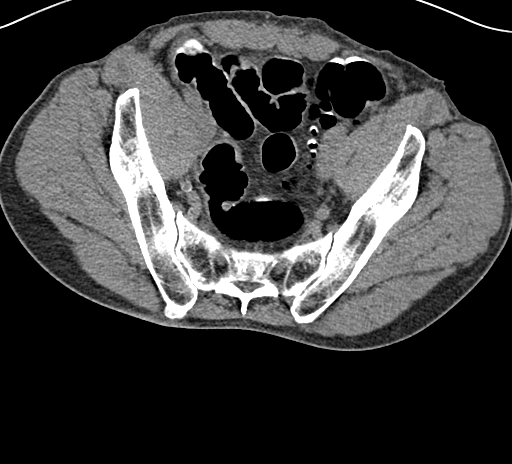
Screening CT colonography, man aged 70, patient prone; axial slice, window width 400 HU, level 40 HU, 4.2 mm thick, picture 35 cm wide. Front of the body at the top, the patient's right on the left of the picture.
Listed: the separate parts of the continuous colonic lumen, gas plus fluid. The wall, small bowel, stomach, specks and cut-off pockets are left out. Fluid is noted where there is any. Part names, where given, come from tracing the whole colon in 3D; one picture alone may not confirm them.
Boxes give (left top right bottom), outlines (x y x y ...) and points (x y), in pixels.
Level: about 8 cm below the iliac crests. Colon lumen: 3 pieces.
1. Sigmoid colon, near the midline: outline (222 145 232 150 231 159 239 166 237 170 245 175 246 182 237 197 225 197 220 201 221 211 228 213 242 204 288 205 300 217 293 230 274 237 236 236 223 230 212 214 213 197 207 191 209 184 201 180 206 170 205 159 212 149); 2.3 cm wide.
2. Sigmoid colon, on the patient's left: (321 115 335 126); 0.7 cm wide.
3. Sigmoid colon, on the patient's left: outline (351 57 366 60 366 63 378 74 384 91 379 97 379 87 372 98 363 101 363 105 356 113 346 116 335 108 334 91 324 84 323 73 331 60); 3.0 cm wide; 5% of it is fluid, tagged (650 HU), up to 6 mm deep, fluid at (331 57 363 65).
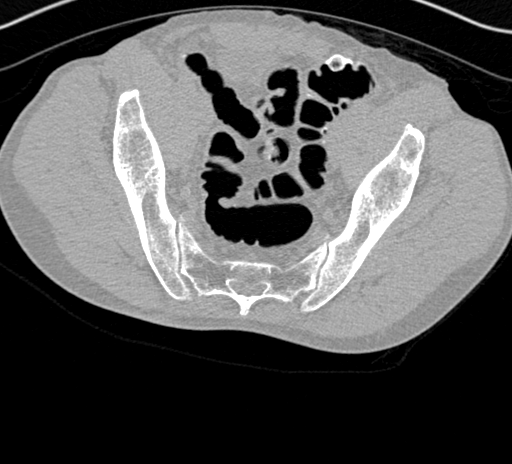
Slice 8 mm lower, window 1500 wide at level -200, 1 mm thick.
The open lumen of the colon shows in 8 places.
1. Sigmoid colon, across the midline: outline (207 163 240 178 233 195 217 199 222 208 298 204 311 215 307 229 295 239 267 246 260 244 257 238 251 244 243 238 233 241 217 234 205 213 209 193 202 174 214 169); 2.7 cm wide.
2. Sigmoid colon, near the midline: outline (217 133 225 133 233 140 235 147 243 156 240 160 235 162 229 156 221 154 212 154 210 152 213 138); 1.4 cm wide.
3. Sigmoid colon, near the midline: (259 181 270 196); 0.7 cm wide.
4. Sigmoid colon, near the midline: (273 173 302 197); 1.4 cm wide.
5. Sigmoid colon, on the patient's left: (298 128 319 139); 0.7 cm wide.
6. Sigmoid colon, on the patient's left: (300 100 331 126); 1.6 cm wide.
7. Sigmoid colon, on the patient's left: (300 145 324 187); 1.6 cm wide.
8. Sigmoid colon, on the patient's left: outline (334 55 340 55 353 61 355 64 351 63 350 68 354 72 359 71 361 66 365 69 369 76 367 92 354 98 338 96 337 101 334 102 309 86 310 73 313 71 317 77 320 77 323 73 321 67); 2.3 cm wide; about 15% fluid, tagged (530 HU), up to 12 mm deep, fluid at (324 55 355 71).
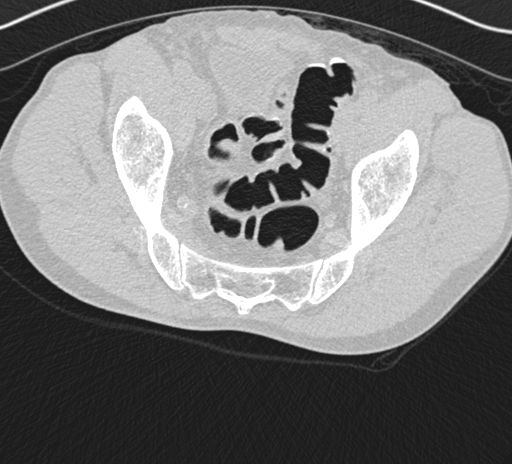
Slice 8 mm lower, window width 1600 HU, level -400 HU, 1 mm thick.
The open lumen of the colon shows in 6 places.
1. Sigmoid colon, near the midline: outline (229 124 231 124 234 127 237 139 235 140 230 137 224 137 217 140 213 145 214 147 223 156 225 154 226 155 223 156 219 154 214 154 211 156 210 153 212 152 210 148 212 144 211 138 213 134); 0.9 cm wide.
2. Sigmoid colon, near the midline: outline (213 211 219 213 229 220 235 220 238 222 239 231 233 236 227 234 223 229 215 231 214 226 211 223 211 213); 1.0 cm wide.
3. Sigmoid colon, near the midline: outline (296 144 328 159 323 184 316 187 301 178 301 184 309 194 302 189 299 198 281 199 273 182 268 180 267 188 272 202 259 207 252 204 249 209 241 210 225 201 229 188 244 177 252 184 259 174 269 170 276 174 285 164 297 170 303 162 293 151); 1.9 cm wide.
4. Sigmoid colon, near the midline: (245 217 254 237); 0.6 cm wide.
5. Sigmoid colon, on the patient's left: (258 206 317 249); 2.5 cm wide.
6. Sigmoid colon, on the patient's left: outline (333 58 344 60 351 70 351 93 346 91 331 98 336 105 328 105 332 111 328 125 304 123 311 129 323 131 326 140 294 139 292 113 300 77 311 63 327 63 324 70 329 77 333 77 335 74 330 63); 2.5 cm wide; about 5% fluid, tagged bright, near 390 HU, up to 4 mm deep, fluid at (330 58 345 64) and (306 63 327 68).